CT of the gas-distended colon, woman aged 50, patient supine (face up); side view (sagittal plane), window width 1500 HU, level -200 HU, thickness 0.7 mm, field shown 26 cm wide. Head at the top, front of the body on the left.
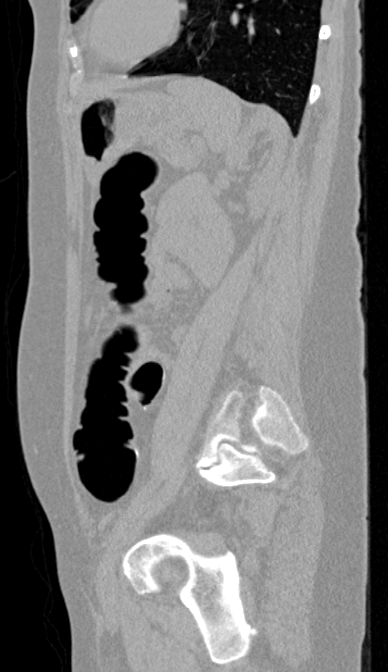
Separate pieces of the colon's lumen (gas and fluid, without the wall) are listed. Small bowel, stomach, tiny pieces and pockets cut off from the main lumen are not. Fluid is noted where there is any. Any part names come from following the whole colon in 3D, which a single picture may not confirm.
In pixels: boxes by their left, top, right and bottom edges, outlines as x,y pairs in turn, points as (x, y).
The plane lies 5 cm left of the midline. The open lumen of the colon shows in 3 places.
1. Transverse colon: outline (122,329,131,330,136,342,133,350,123,352,128,358,127,365,119,366,126,372,117,381,126,399,119,402,126,414,117,417,130,427,132,437,123,446,133,451,134,465,125,492,112,501,104,501,81,480,78,463,85,454,78,453,73,441,77,430,83,428,81,417,87,405,86,390,93,364,103,356,108,340,117,332,121,335); 3.5 cm wide.
2. Left colic (splenic) flexure running into the transverse colon: (l=94, t=152, r=155, b=304); 3.0 cm wide.
3. Sigmoid colon near the descending colon: outline (146,363,159,364,161,367,161,377,160,386,152,398,146,404,142,404,145,394,141,390,134,389,131,382,137,370); 1.8 cm wide.